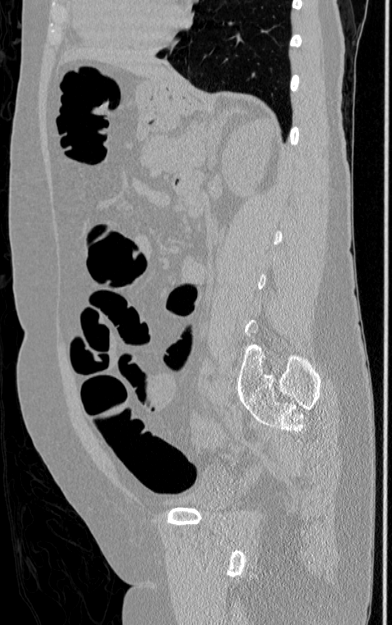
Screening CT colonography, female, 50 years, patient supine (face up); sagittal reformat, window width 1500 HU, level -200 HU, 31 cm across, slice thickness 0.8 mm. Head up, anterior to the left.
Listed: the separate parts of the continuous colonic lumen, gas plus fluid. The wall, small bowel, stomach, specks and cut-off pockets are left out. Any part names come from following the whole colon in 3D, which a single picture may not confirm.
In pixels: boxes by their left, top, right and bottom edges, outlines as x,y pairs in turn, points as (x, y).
The plane lies 4 cm left of the midline. Colon lumen: 5 pieces.
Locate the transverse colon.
(l=57, t=67, r=119, b=164), 3.0 cm wide, filled with gas; (l=87, t=232, r=146, b=286), 3.2 cm wide, filled with gas; (l=88, t=225, r=104, b=242), 0.7 cm wide, filled with gas.
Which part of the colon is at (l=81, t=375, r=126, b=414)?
Sigmoid colon, 2.7 cm wide, no fluid.
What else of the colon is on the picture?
Sigmoid colon, outline (126,409,130,411,130,420,140,420,143,424,140,434,149,432,152,437,161,439,181,452,194,466,195,478,189,487,179,492,151,490,119,458,95,420,109,419), 3.7 cm wide, no fluid.